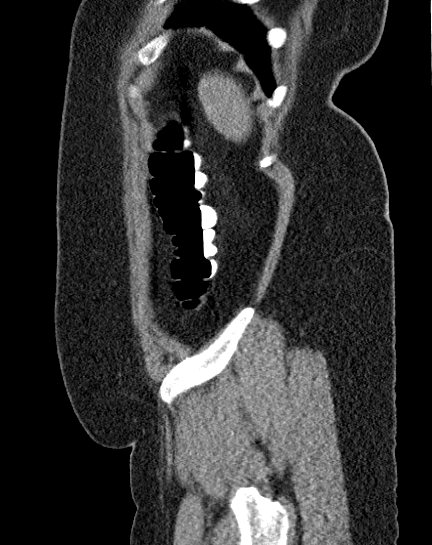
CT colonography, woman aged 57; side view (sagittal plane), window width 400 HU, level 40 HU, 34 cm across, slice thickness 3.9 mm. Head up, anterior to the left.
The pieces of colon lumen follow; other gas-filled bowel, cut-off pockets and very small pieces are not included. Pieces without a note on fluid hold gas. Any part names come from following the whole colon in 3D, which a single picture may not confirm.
Positions are pixels; a box gives two corners and an outline is an SVG path.
The fluid lies against the posterior wall of the bowel, so the patient is supine (face up).
The plane lies 13 cm left of the midline. The open lumen of the colon shows in 2 places.
1. Descending colon: outline M186 152L198 157L196 170L205 176L202 185L191 190L203 193L195 201L197 206H207L216 212V222L208 228L215 232L211 242L217 251L203 258L213 259L216 267L212 276L199 278L205 283L202 291L196 296L179 298L174 285L184 279L174 277L172 268L175 261L182 259L177 253L180 246L174 242L178 233L168 231L155 204L159 195L153 192L151 181L158 176L152 173L150 160L154 154Z; 3.1 cm wide; fluid fills about 20%, tagged bright, near 910 HU, up to 16 mm deep, fluid at x1=191 y1=154 x2=205 y2=187, x1=197 y1=206 x2=217 y2=257 and x1=206 y1=259 x2=216 y2=276.
2. Descending colon: x1=157 y1=131 x2=180 y2=150; 1.3 cm wide.